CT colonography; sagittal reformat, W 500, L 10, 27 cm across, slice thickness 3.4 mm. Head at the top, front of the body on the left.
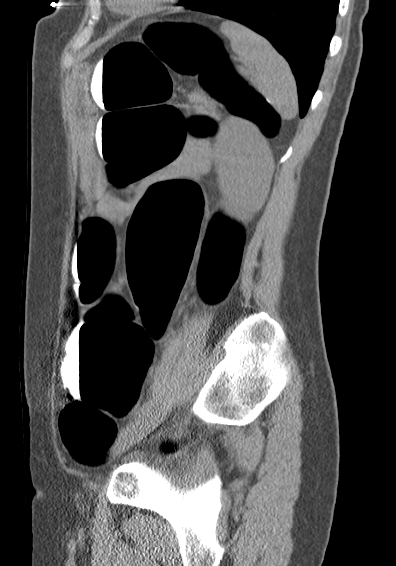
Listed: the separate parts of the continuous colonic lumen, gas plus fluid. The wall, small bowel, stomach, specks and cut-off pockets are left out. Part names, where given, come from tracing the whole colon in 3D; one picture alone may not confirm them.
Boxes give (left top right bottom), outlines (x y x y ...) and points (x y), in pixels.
The fluid lies against the front wall of the bowel, so the patient is prone.
The plane lies 6 cm left of the midline. Colon lumen: 9 pieces.
1. Sigmoid colon: (60 403 115 462); 3.1 cm wide; no fluid.
2. Transverse colon: (62 299 152 414); 5.4 cm wide; about 15% fluid, contrast-tagged, about 660 HU, up to 15 mm deep, fluid at (62 323 83 395).
3. Transverse colon: (73 220 113 300); 2.7 cm wide; fluid fills about 10%, tagged (590 HU), fluid at (73 244 82 292).
4. Transverse colon near the splenic flexure: (91 43 171 109); 4.0 cm wide; 10% of it is fluid, tagged bright, near 720 HU, up to 11 mm deep, fluid at (91 58 106 108).
5. Transverse colon: (96 107 184 184); 4.3 cm wide; about 5% fluid, contrast-tagged, about 630 HU, up to 6 mm deep, fluid at (96 115 104 157).
6. Sigmoid colon: (127 180 202 337); 4.6 cm wide; gas-filled, no fluid.
7. Descending colon running into the splenic flexure: outline (156 25 193 27 213 37 232 73 276 115 273 133 266 133 248 116 233 112 227 102 201 82 200 67 196 71 179 70 163 60 146 41 147 33); 2.9 cm wide; gas-filled, no fluid.
8. Descending colon: (192 120 210 133); 0.9 cm wide; no fluid.
9. Descending colon: (199 218 242 300); 2.6 cm wide; no fluid.